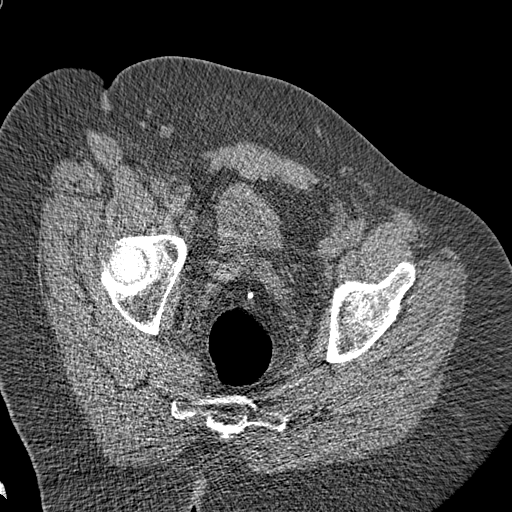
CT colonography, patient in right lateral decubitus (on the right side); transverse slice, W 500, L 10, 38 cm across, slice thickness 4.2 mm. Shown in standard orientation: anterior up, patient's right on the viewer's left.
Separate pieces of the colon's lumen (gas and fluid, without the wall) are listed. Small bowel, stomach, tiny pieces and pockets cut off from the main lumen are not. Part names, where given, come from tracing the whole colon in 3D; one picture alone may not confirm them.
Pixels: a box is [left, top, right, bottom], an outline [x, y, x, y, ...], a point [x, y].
Height: about 12 cm below the iliac crests. The open lumen of the colon shows in one place.
Rectum, near the midline, at [209, 312, 270, 384]: 4.0 cm wide, gas only.